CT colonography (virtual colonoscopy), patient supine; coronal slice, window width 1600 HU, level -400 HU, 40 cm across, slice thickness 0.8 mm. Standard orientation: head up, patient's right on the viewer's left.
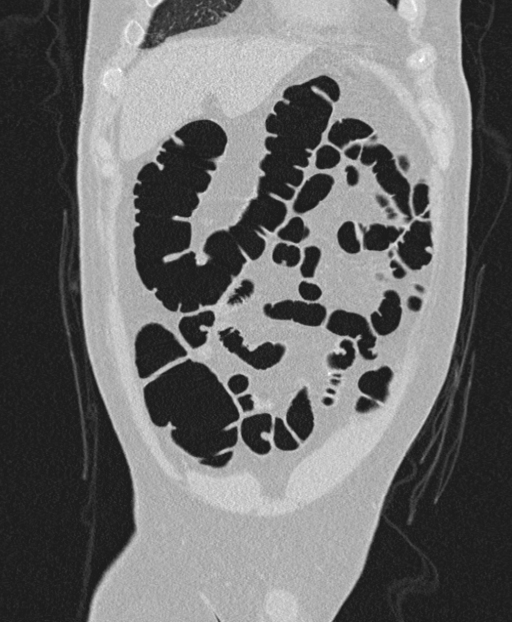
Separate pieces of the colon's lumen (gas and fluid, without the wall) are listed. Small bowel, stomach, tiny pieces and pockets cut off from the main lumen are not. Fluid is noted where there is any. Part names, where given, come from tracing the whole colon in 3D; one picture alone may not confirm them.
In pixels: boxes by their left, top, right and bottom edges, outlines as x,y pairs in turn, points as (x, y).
Colon lumen: 6 pieces.
1. Transverse colon, across the midline: outline (321,76,336,83,337,98,310,86,331,111,317,145,304,149,310,154,307,164,292,165,302,177,297,185,285,183,291,197,267,194,285,213,272,231,253,230,263,240,260,254,251,258,237,245,245,260,214,303,199,302,187,312,180,301,175,311,165,306,136,264,140,209,134,189,142,183,140,171,150,163,164,168,157,160,166,152,163,144,171,139,183,147,175,133,185,125,207,120,221,128,223,151,207,160,215,167,205,170,210,178,195,193,197,204,188,216,170,217,189,223,188,246,161,258,166,263,192,252,195,264,204,265,212,258,204,250,207,239,228,232,258,198,266,175,261,164,272,152,266,139,278,136,267,130,266,120,277,115,278,101,289,105,286,89); 3.7 cm wide; a trace of fluid.
2. Ascending colon, on the patient's right: outline (150,324,159,325,171,333,185,351,185,355,177,356,147,376,141,377,136,364,135,343,139,332); 3.1 cm wide.
3. Stretch from the ascending colon to the cecum, on the patient's right: outline (188,360,202,364,216,377,238,413,237,419,222,428,227,431,236,427,235,443,213,455,231,452,222,465,203,463,204,457,193,455,176,443,172,430,177,427,170,420,164,425,156,424,146,404,146,385); 4.9 cm wide.
4. Sigmoid colon, on the patient's left: (l=357, t=397, r=374, b=411); 0.9 cm wide.
5. Sigmoid colon, on the patient's left: outline (383,367,387,367,391,374,385,385,385,395,383,399,380,400,377,398,373,398,366,392,362,391,358,383,360,378,365,373,369,371,375,372); 1.8 cm wide.
6. Descending colon, on the patient's left: (l=409, t=297, r=420, b=309); 0.8 cm wide.